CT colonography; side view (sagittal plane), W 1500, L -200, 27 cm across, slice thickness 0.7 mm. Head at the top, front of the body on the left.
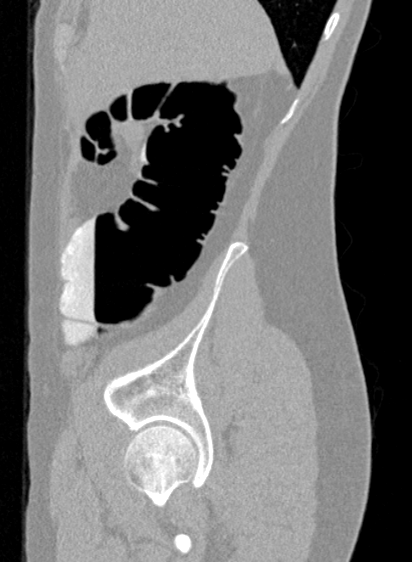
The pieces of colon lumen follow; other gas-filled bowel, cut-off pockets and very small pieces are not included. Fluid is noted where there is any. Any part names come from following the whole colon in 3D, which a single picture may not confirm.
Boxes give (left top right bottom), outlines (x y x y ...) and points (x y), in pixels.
The fluid lies against the anterior wall of the bowel, so the patient is prone.
The plane lies 10 cm right of the midline. The open lumen of the colon shows in 3 places.
Stretch from the ascending colon to the cecum at outline (180 83 224 84 240 124 232 135 240 153 232 168 221 165 227 172 220 173 224 191 209 210 210 228 195 240 198 256 180 280 170 274 168 285 145 282 150 301 132 318 67 329 65 249 78 227 99 215 112 214 116 228 127 231 119 210 128 199 159 211 133 187 139 180 158 184 144 177 141 152 159 125 165 133 169 124 182 126 182 112 160 117): 5.5 cm wide, 15% of it is fluid, contrast-tagged, about 350 HU, up to 24 mm deep, fluid at (141 147 148 164) and (63 218 98 329). Hepatic flexure at (110 96 126 119): 1.0 cm wide. Hepatic flexure at (132 83 169 118): 1.7 cm wide.